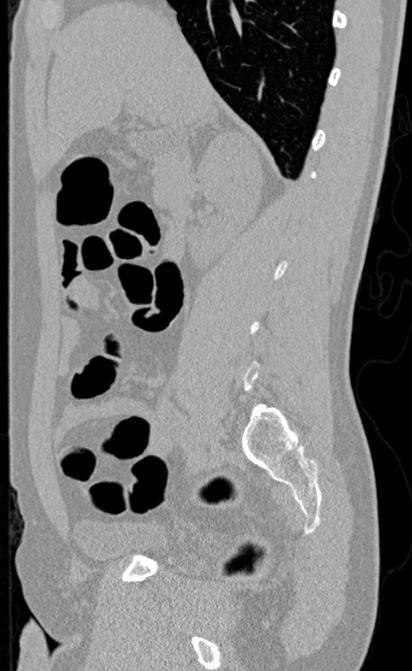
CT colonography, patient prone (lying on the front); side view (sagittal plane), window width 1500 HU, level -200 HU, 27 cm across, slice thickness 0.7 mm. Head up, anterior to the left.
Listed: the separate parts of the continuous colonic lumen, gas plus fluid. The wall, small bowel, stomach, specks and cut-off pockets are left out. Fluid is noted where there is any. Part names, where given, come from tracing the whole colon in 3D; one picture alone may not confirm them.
In pixels: boxes by their left, top, right and bottom edges, outlines as x,y pairs in turn, points as (x, y).
The plane lies 4 cm right of the midline. Colon lumen: 3 pieces.
1. Transverse colon: (l=57, t=158, r=112, b=224); 3.4 cm wide.
2. Upper rectum or lowest sigmoid colon: (l=202, t=478, r=230, b=501); 1.3 cm wide.
3. Rectum: outline (250,547,255,555,251,558,253,562,251,564,250,570,247,570,247,567,244,566,240,570,233,570,231,568,231,571,229,572,227,565,228,566,231,563,231,561,236,559,239,555,241,557,247,551,247,548); 0.8 cm wide.